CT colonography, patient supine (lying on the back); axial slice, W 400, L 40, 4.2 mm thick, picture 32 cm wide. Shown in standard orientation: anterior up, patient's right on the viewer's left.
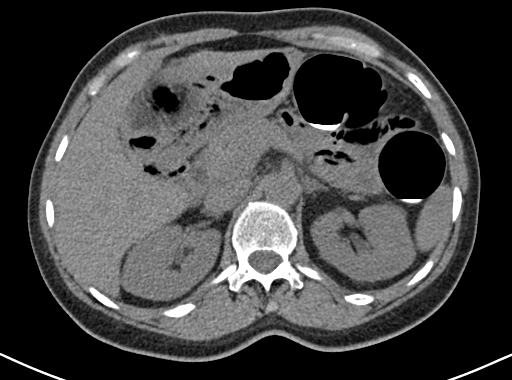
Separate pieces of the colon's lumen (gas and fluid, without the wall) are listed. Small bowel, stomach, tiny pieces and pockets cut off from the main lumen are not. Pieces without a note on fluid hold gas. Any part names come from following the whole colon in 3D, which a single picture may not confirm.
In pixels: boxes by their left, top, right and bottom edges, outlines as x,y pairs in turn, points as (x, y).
The slice lies about 13 cm above the iliac crests. Colon lumen: 2 pieces.
1. Splenic flexure running into the transverse colon, on the patient's left: (l=295, t=56, r=383, b=123); 3.8 cm wide.
2. Descending colon near the splenic flexure, on the patient's left: (l=380, t=133, r=443, b=202); 3.9 cm wide; a little fluid, contrast-tagged, about 340 HU, up to 4 mm deep, fluid at (l=402, t=197, r=421, b=202).